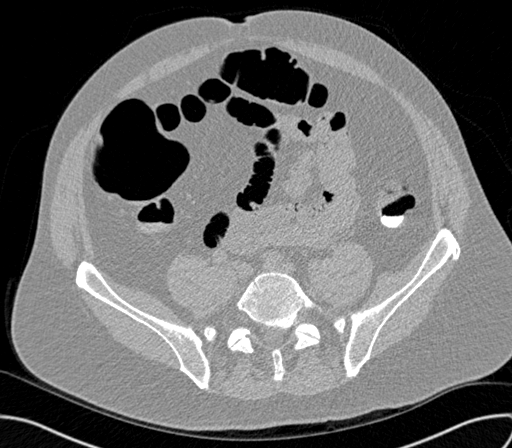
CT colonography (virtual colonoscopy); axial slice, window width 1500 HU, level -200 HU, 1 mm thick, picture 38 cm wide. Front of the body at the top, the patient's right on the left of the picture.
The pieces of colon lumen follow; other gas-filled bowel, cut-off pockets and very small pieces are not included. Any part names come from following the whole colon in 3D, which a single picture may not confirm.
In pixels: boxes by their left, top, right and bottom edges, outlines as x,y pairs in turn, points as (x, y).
Position: supine (lying on the back), as the fluid layers on the posterior side.
Level: about 3 cm below the iliac crests. Colon lumen: 4 pieces.
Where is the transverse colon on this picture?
Across the midline, (l=221, t=48, r=307, b=103), 3.0 cm wide, gas only; on the patient's left, (l=309, t=84, r=326, b=106), 1.2 cm wide, gas-filled, no fluid.
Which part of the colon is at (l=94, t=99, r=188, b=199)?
Cecum, 5.5 cm wide, gas-filled, no fluid.
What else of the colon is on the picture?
Sigmoid-descending junction, on the patient's left, outline (409,195,412,196,414,200,413,206,406,208,403,211,403,217,400,224,394,227,385,225,381,219,383,209,388,205,397,202,402,197,406,197), 1.6 cm wide, fluid fills about 40%, contrast-tagged, about 940 HU, up to 11 mm deep, fluid at (l=381, t=213, r=403, b=227).
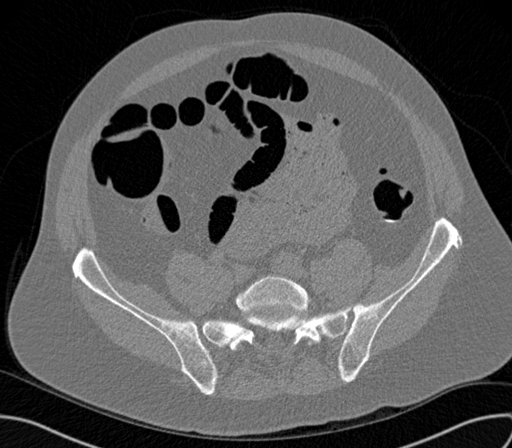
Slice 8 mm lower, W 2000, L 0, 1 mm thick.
4 separate pieces of colon lumen.
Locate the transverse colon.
Near the midline, outline (267,54,280,59,294,75,303,79,307,92,302,99,290,99,293,90,291,83,285,98,282,99,280,92,275,97,268,97,254,93,250,82,245,88,239,87,234,82,236,66,241,59,258,58), 2.9 cm wide, filled with gas.
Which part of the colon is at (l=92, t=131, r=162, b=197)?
Cecum, 3.9 cm wide, filled with gas.
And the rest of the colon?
Cecum, on the patient's right, outline (129,104,136,104,145,109,146,121,141,125,137,125,103,137,101,134,102,131,105,127,112,123,110,120,111,118,117,111), 1.8 cm wide, gas-filled, no fluid.
Sigmoid-descending junction, on the patient's left, outline (385,180,400,187,397,192,402,200,405,198,408,191,411,194,411,202,402,209,398,218,394,219,386,217,389,215,388,212,379,209,376,204,374,198,375,188), 1.8 cm wide, gas, with bright residue at its wall.
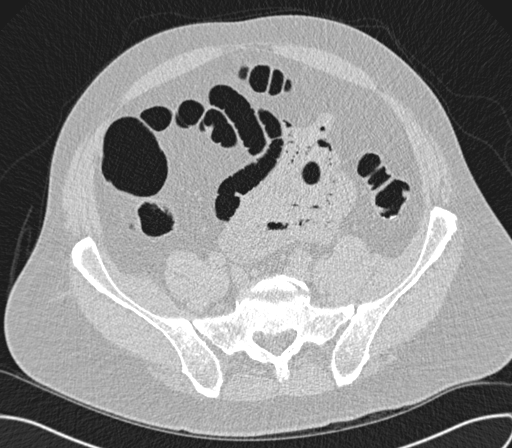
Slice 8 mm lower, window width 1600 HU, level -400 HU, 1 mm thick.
Colon lumen: 6 pieces.
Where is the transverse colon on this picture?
Near the midline, (l=250, t=66, r=269, b=91), 1.3 cm wide, filled with gas; near the midline, (l=269, t=70, r=282, b=94), 0.8 cm wide, filled with gas.
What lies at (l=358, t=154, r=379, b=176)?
Sigmoid colon, 1.2 cm wide, filled with gas.
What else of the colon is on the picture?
Cecum, on the patient's right, (l=102, t=117, r=166, b=195), 4.3 cm wide, gas only.
Sigmoid colon near the descending colon, on the patient's left, (l=368, t=167, r=389, b=188), 0.9 cm wide, no fluid.
Sigmoid-descending junction, on the patient's left, outline (394,180,398,180,405,183,408,186,408,189,402,187,401,188,401,196,404,199,399,205,397,212,390,214,387,217,382,215,382,213,384,214,390,208,378,205,376,203,376,197), 1.6 cm wide, filled with gas.